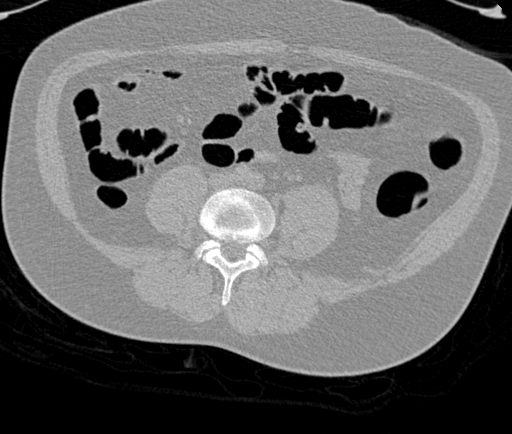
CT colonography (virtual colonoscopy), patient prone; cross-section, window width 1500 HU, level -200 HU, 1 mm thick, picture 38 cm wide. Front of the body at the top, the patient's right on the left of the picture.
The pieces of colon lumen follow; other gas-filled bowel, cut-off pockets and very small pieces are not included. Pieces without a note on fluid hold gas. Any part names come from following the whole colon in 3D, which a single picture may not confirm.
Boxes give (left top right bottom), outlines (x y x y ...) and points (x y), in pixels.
Height: at the iliac crests. 3 separate pieces of colon lumen.
1. Sigmoid colon, on the patient's left: (309 95 376 128); 2.3 cm wide.
2. Descending colon, on the patient's left: (377 172 426 216); 2.5 cm wide.
3. Sigmoid colon, on the patient's left: (430 139 460 168); 1.9 cm wide.